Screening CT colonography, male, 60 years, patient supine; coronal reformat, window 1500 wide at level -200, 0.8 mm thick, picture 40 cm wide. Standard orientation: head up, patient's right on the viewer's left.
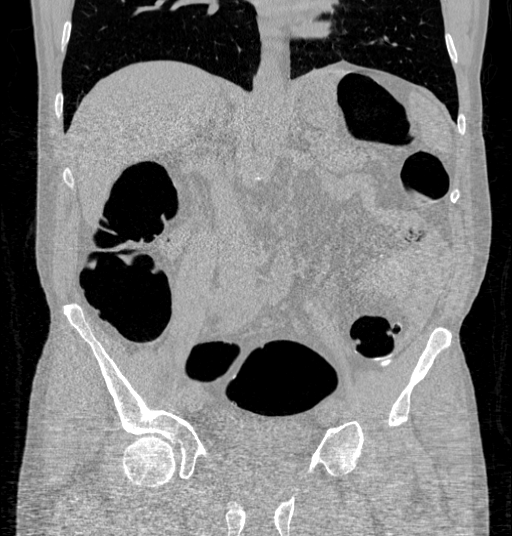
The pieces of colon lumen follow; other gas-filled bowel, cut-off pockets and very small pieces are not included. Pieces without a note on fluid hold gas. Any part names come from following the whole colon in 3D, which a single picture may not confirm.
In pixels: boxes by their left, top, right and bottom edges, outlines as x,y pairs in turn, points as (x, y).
Colon lumen: 7 pieces.
1. Ascending colon, on the patient's right: (l=80, t=252, r=170, b=341); 5.1 cm wide.
2. Right colic (hepatic) flexure running into the ascending colon, on the patient's right: outline (142,162,154,162,165,170,176,193,175,213,169,218,163,212,160,214,162,230,154,233,150,241,140,237,137,241,129,238,113,246,97,245,94,237,99,230,118,235,100,223,101,220,109,224,103,213,114,183,123,171); 4.4 cm wide.
3. Sigmoid colon, on the patient's right: (l=186, t=341, r=238, b=380); 2.9 cm wide.
4. Sigmoid colon near the rectum, near the midline: (l=226, t=340, r=336, b=415); 5.7 cm wide.
5. Descending colon running into the left colic (splenic) flexure, on the patient's left: (l=337, t=73, r=411, b=144); 4.1 cm wide.
6. Junction of the sigmoid and descending colon, on the patient's left: (l=350, t=316, r=392, b=357); 2.2 cm wide; gas, with bright residue at its wall.
7. Descending colon, on the patient's left: (l=401, t=152, r=448, b=198); 3.0 cm wide.